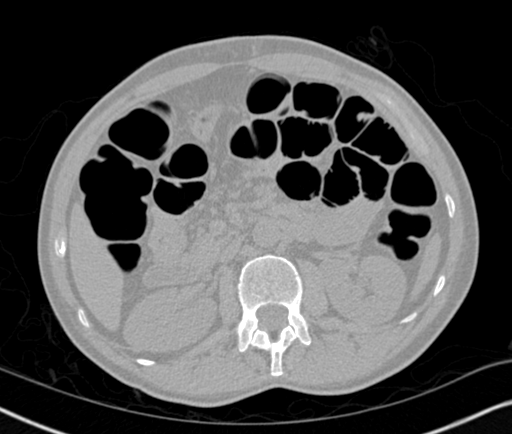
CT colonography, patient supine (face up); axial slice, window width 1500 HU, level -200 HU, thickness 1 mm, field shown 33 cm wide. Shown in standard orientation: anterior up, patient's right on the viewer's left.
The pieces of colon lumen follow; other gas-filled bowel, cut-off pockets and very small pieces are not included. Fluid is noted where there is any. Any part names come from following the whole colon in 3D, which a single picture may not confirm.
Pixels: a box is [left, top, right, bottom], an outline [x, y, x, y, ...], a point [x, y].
Level: about 9 cm above the iliac crests. Colon lumen: 6 pieces.
1. Colonic loop, on the patient's right: [80, 145, 151, 239]; 3.6 cm wide.
2. Colonic loop, on the patient's right: [109, 109, 168, 159]; 2.8 cm wide.
3. Colonic loop, on the patient's right: [109, 244, 139, 270]; 1.4 cm wide.
4. Colonic loop, near the midline: [231, 120, 276, 157]; 1.4 cm wide.
5. Colonic loop, on the patient's left: outline [395, 210, 411, 216, 425, 216, 429, 220, 429, 228, 424, 235, 416, 236, 410, 234, 406, 237, 407, 240, 417, 245, 417, 250, 411, 257, 405, 259, 397, 256, 391, 244, 382, 242, 379, 239, 382, 234, 389, 235, 393, 231, 389, 215]; 1.4 cm wide.
6. Colonic loop, on the patient's left: [391, 163, 435, 205]; 2.4 cm wide.